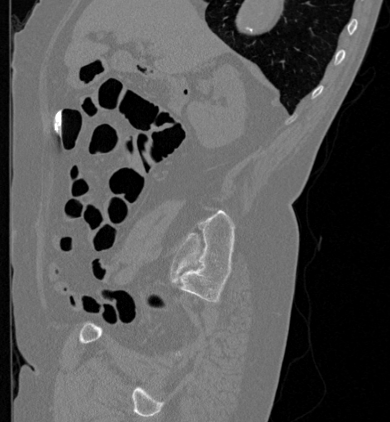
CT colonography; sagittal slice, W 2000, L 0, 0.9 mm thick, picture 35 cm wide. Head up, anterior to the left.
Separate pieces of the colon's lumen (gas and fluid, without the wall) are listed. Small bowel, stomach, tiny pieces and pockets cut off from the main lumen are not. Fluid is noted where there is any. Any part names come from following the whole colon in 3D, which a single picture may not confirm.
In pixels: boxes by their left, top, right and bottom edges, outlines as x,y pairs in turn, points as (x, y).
Patient prone (lying on the front): fluid settles along the front wall.
The plane lies 6 cm right of the midline. 2 separate pieces of colon lumen.
1. Transverse colon: (l=54, t=109, r=80, b=149); 2.4 cm wide; 25% of it is fluid, contrast-tagged, about 1020 HU, up to 10 mm deep, fluid at (l=54, t=110, r=64, b=133).
2. Upper rectum or lowest sigmoid colon: (l=149, t=296, r=161, b=305); 0.7 cm wide.